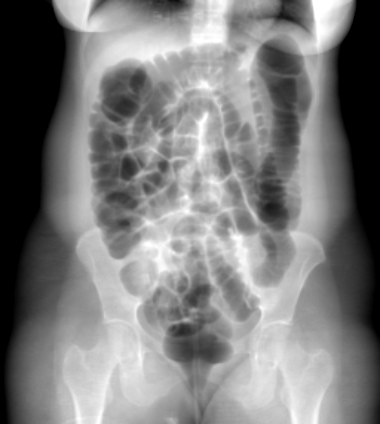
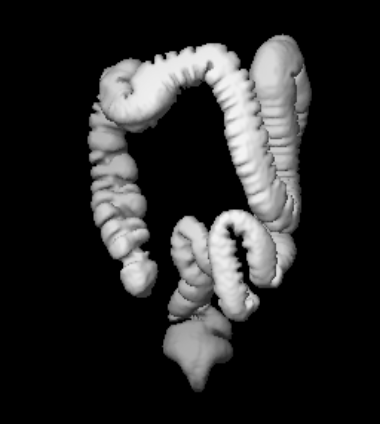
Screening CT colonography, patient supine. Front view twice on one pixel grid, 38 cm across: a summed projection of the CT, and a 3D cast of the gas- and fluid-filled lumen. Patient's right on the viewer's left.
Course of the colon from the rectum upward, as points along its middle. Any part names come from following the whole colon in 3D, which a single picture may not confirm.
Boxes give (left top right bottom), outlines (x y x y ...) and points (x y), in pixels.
Rectum: (194 384) -> (190 347) -> (194 346) -> (208 337).
Rectosigmoid region: (208 337) -> (201 310) -> (197 292).
Sigmoid colon: (197 292) -> (188 267) -> (184 230) -> (204 247) -> (224 275) -> (248 301) -> (231 298) -> (224 260) -> (225 222) -> (256 239) -> (261 276).
Junction of the sigmoid and descending colon: (261 276) -> (281 255) -> (274 235) -> (272 218).
Descending colon: (272 218) -> (270 182) -> (284 146) -> (292 106) -> (283 73).
Left colic (splenic) flexure: (283 73) -> (278 54) -> (269 86).
Transverse colon: (269 86) -> (275 122) -> (278 159) -> (281 199) -> (274 211) -> (258 182) -> (247 143) -> (238 103) -> (223 67) -> (191 68) -> (157 89) -> (134 115) -> (121 106).
Hepatic flexure: (121 106) -> (122 77) -> (123 94).
Ascending colon: (123 94) -> (106 127) -> (113 166) -> (119 202) -> (118 210).
Cecum-ascending junction: (118 210) -> (122 237).
Cecum: (122 237) -> (134 268) -> (137 276).
Centerline length 168 cm. Gas 1,470 mL, fluid 50 mL. The lumen is widest in the transverse colon (3.9 cm). The splenic flexure is 17 cm and the hepatic flexure 15 cm above the top of the iliac crests.